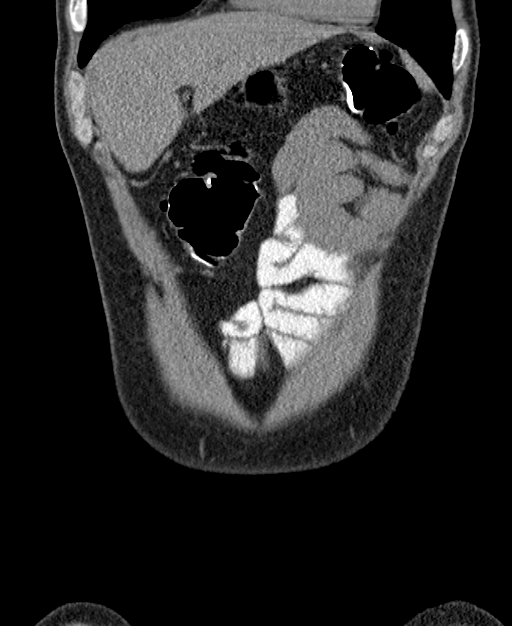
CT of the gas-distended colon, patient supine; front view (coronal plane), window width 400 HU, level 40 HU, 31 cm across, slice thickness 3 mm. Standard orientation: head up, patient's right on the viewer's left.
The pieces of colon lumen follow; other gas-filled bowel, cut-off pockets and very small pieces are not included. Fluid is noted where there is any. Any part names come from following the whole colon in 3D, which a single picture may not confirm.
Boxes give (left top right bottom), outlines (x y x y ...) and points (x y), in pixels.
The open lumen of the colon shows in 2 places.
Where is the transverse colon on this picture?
On the patient's right, outline (209 155 216 155 227 164 248 165 257 175 251 179 239 177 245 187 253 188 255 196 241 227 230 231 236 238 235 245 222 255 197 250 180 235 186 226 175 224 170 217 171 193 179 183 200 180 206 190 212 189 212 180 217 180 219 173 214 169 198 171 199 159), 3.1 cm wide; splenic flexure running into the transverse colon, on the patient's left, outline (359 46 372 51 373 62 368 76 378 73 385 66 393 66 405 71 415 86 404 110 386 120 368 121 365 116 368 107 356 106 354 101 348 100 347 89 352 89 349 81 345 80 344 61 349 51), 2.7 cm wide, under 5% fluid, tagged bright, near 1050 HU, fluid at (347 89 354 100).